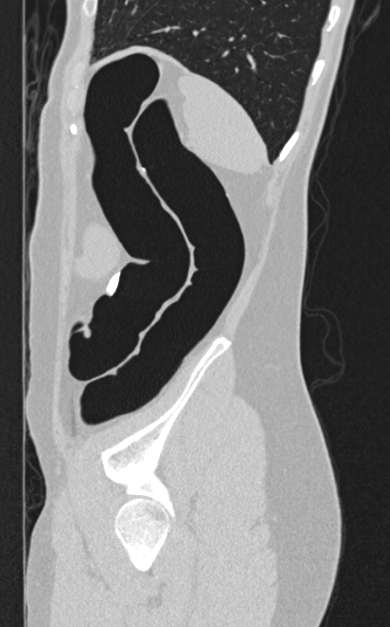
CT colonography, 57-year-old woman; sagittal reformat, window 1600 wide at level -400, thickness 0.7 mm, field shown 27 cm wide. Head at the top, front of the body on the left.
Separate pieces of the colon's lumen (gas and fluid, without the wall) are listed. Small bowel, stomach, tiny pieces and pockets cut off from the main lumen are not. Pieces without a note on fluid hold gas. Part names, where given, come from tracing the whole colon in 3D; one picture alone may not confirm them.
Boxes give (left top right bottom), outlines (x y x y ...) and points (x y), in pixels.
Position: prone, as the fluid layers on the anterior side.
The plane lies 9 cm left of the midline. The open lumen of the colon shows in 2 places.
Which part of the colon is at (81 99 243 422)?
Descending colon near the sigmoid colon, 3.8 cm wide.
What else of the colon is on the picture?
Splenic flexure running into the transverse colon, outline (134 54 150 57 158 77 136 115 122 129 135 159 135 169 176 223 189 262 184 282 137 333 134 348 104 372 79 379 69 367 73 333 82 332 84 338 89 338 94 305 100 297 113 295 107 291 111 278 128 263 141 266 150 261 127 251 103 211 93 186 96 154 84 116 89 85 97 71), 3.7 cm wide, under 5% fluid, tagged bright, near 1400 HU, up to 10 mm deep, fluid at (107 274 120 294).